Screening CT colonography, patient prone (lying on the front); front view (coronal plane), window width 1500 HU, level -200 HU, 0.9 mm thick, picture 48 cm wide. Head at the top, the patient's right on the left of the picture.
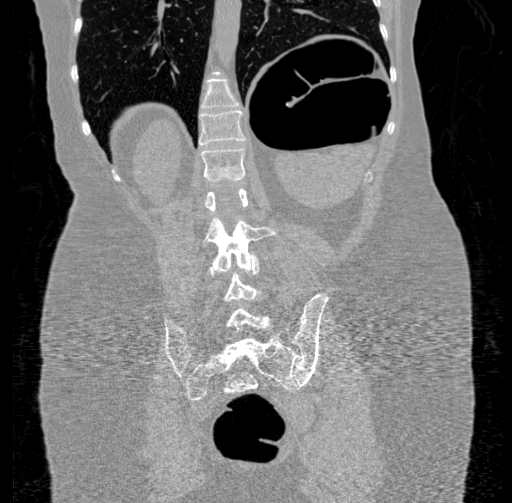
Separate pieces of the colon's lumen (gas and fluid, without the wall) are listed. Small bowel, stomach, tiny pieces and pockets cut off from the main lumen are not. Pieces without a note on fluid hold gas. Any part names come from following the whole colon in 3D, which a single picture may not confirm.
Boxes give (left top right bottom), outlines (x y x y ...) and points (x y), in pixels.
2 separate pieces of colon lumen.
| Part | Side | Place | Width |
| --- | --- | --- | --- |
| loop of colon | near the midline | (214 394 284 462) | 4.2 cm |
| loop of colon | on the patient's left | (250 40 390 149) | 5.7 cm |